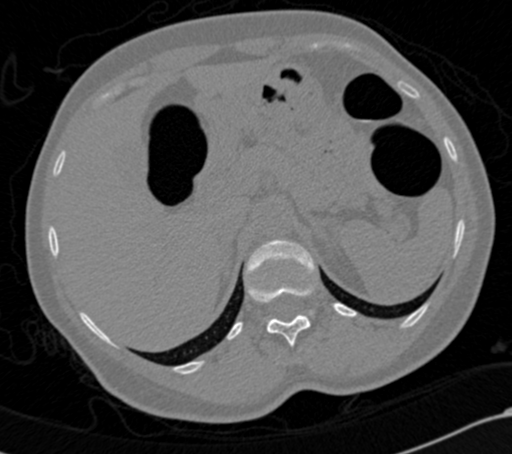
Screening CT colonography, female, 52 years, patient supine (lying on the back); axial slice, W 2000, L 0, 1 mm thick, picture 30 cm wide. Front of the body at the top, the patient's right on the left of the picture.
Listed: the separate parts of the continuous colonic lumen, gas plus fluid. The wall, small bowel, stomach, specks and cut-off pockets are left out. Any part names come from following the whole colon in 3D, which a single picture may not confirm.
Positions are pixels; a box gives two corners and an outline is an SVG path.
Level: about 13 cm above the top of the iliac crests. Colon lumen: 3 pieces.
| Part | Side | Place | Width | Content |
| --- | --- | --- | --- | --- |
| colon | on the patient's right | x1=148 y1=106 x2=206 y2=204 | 3.3 cm | gas only |
| colon | on the patient's left | x1=344 y1=74 x2=401 y2=118 | 2.5 cm | gas only |
| colon | on the patient's left | x1=372 y1=126 x2=440 y2=195 | 3.7 cm | gas only |